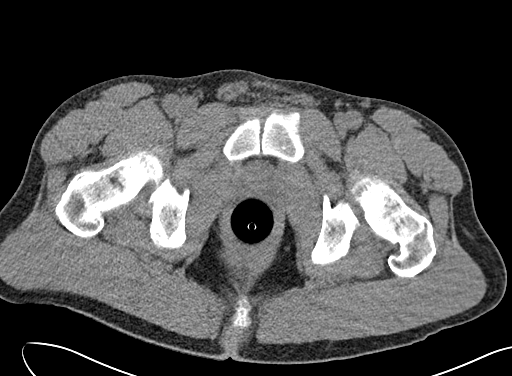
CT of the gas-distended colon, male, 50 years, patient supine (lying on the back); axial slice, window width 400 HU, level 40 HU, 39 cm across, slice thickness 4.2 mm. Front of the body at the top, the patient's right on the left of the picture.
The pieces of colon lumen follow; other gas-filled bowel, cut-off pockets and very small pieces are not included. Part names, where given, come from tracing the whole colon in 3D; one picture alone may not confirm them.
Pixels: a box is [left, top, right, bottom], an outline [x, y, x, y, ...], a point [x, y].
The slice lies about 17 cm below the top of the iliac crests. One piece of colon lumen.
1. Rectum, near the midline: [233, 203, 271, 237]; 1.3 cm wide; filled with gas.